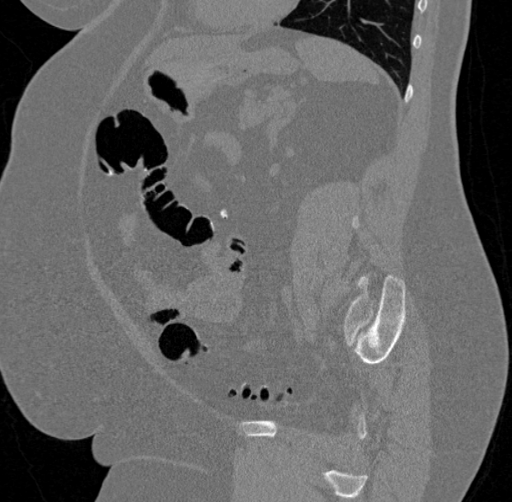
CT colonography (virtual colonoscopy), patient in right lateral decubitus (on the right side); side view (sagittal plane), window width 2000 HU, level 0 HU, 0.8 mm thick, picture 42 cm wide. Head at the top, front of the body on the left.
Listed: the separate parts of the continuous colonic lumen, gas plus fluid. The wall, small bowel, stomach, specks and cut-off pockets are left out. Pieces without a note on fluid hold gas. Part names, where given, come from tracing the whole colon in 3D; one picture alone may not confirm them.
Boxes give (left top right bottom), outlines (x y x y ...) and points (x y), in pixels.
The plane lies 4 cm left of the midline. 4 separate pieces of colon lumen.
1. Transverse colon: (96 110 166 171); 3.1 cm wide.
2. Transverse colon: (143 169 165 187); 0.9 cm wide.
3. Transverse colon: outline (151 191 154 194 153 202 165 192 169 191 172 194 171 200 163 204 161 210 174 202 176 202 177 208 182 207 188 210 191 216 184 228 186 234 196 218 205 218 208 221 211 235 200 243 185 245 179 239 162 230 151 218 145 203 148 197 147 192); 2.2 cm wide.
4. Sigmoid colon: (159 324 197 358); 2.2 cm wide.